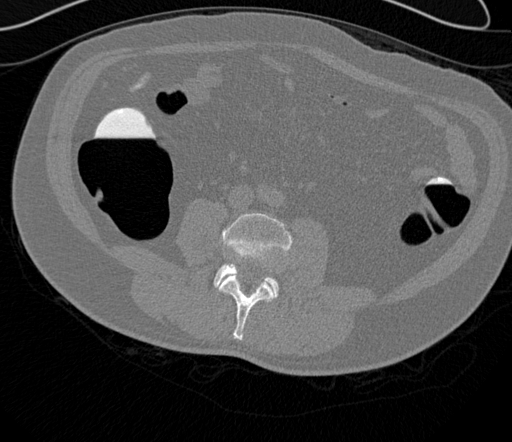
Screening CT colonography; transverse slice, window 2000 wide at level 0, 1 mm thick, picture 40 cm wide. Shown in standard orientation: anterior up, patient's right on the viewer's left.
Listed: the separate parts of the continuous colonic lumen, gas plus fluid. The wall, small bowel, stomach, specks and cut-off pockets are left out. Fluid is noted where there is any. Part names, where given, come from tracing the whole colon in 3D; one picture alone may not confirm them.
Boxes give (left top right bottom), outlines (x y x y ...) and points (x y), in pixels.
Patient prone (lying on the front): fluid settles along the anterior wall.
Level: about 4 cm above the top of the iliac crests. The open lumen of the colon shows in 3 places.
Stretch from the ascending colon to the cecum, on the patient's right, at (78 108 172 239): 5.7 cm wide, about 15% fluid, tagged (770 HU), up to 26 mm deep, fluid at (94 108 154 140). Descending colon, on the patient's left, at (401 214 430 244): 2.0 cm wide. Descending colon, on the patient's left, at outline (436 177 443 177 450 181 450 185 454 191 466 197 469 201 464 216 456 225 452 226 442 218 425 192 425 188 428 186 427 183): 2.3 cm wide, 10% of it is fluid, contrast-tagged, about 720 HU, up to 7 mm deep, fluid at (427 177 450 185).